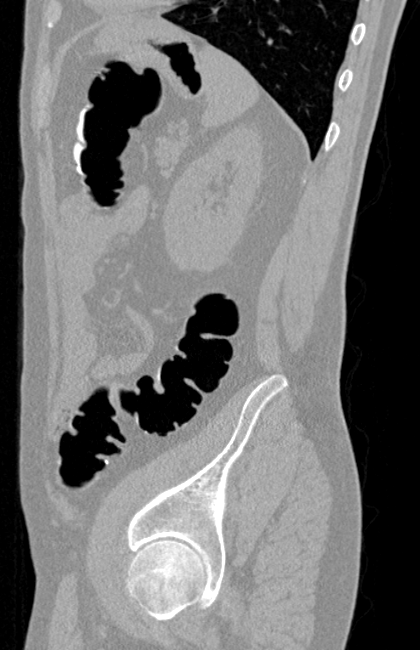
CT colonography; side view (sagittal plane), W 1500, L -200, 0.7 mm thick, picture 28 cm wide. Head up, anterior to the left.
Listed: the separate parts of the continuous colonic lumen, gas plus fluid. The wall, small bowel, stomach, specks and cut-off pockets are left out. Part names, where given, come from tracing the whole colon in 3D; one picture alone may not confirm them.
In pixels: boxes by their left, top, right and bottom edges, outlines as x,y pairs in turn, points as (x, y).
The fluid lies against the anterior wall of the bowel, so the patient is prone.
The plane lies 7 cm left of the midline. 3 separate pieces of colon lumen.
Sigmoid colon at outline (99,390,106,391,106,398,114,411,109,417,124,441,107,434,104,439,113,443,119,451,95,453,94,457,104,463,102,468,96,470,91,478,81,481,80,485,69,485,60,473,63,461,60,442,65,433,72,436,78,434,73,420,76,416,85,416,80,407): 2.2 cm wide, filled with gas. Splenic flexure running into the transverse colon at outline (113,62,127,64,137,75,147,68,154,70,160,90,153,110,126,129,127,140,115,157,122,186,111,190,118,193,113,203,102,206,91,187,82,181,87,177,83,178,76,169,73,152,80,113,94,107,89,99,91,85,97,77,106,79,104,74,111,69,106,66): 3.5 cm wide, fluid fills about 5%, tagged (610 HU), fluid at (l=73, t=109, r=88, b=178). Descending colon near the sigmoid colon at outline (212,294,232,301,237,326,230,334,200,332,198,336,204,340,227,340,231,355,223,361,226,371,209,391,183,377,183,382,200,396,198,404,190,402,195,412,180,424,173,421,174,428,164,435,156,430,150,433,141,427,137,411,132,413,122,406,121,392,138,396,141,389,137,383,147,375,155,393,165,393,157,374,175,355,187,359,185,352,176,347,186,336,196,305): 2.5 cm wide, a trace of fluid.